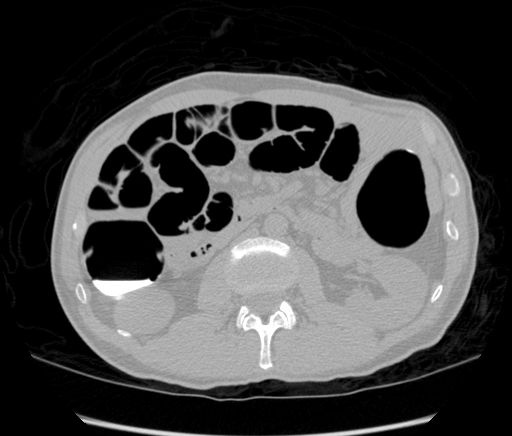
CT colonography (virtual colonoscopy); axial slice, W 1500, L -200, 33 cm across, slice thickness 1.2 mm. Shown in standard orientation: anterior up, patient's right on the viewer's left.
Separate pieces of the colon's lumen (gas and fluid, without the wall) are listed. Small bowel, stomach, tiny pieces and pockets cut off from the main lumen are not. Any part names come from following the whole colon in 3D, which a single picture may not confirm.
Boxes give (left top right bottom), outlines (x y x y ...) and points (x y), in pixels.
Patient supine (face up): fluid settles along the back wall.
The slice lies about 9 cm above the iliac crests. 2 separate pieces of colon lumen.
Ascending colon, on the patient's right, at (83 221 162 297): 4.1 cm wide, fluid fills about 15%, tagged bright, near 1300 HU, up to 14 mm deep, fluid at (94 277 152 297). Descending colon, on the patient's left, at (357 150 428 246): 4.4 cm wide, gas-filled, no fluid.